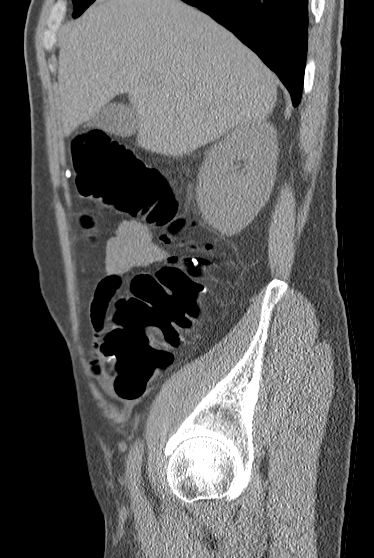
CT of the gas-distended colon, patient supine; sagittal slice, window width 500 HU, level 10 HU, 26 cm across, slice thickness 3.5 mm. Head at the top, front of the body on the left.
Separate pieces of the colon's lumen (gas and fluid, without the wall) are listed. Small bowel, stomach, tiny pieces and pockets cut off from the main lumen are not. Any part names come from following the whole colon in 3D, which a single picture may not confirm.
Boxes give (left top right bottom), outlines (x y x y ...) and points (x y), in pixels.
The plane lies 8 cm right of the midline. 3 separate pieces of colon lumen.
| Part | Place | Width | Content |
| --- | --- | --- | --- |
| hepatic flexure running into the ascending colon | outline (92 131 100 131 109 139 108 145 117 143 145 169 159 175 165 186 151 203 145 201 132 214 123 207 120 209 115 199 107 202 102 195 96 196 92 191 87 195 81 193 77 185 81 173 74 165 73 143 81 138 79 146 85 146) | 3.6 cm | no fluid |
| cecum near the ascending colon | outline (162 269 176 269 202 288 195 290 192 312 183 311 188 324 181 326 173 319 169 321 177 335 175 345 158 325 136 326 152 350 171 354 172 359 164 366 157 363 145 380 143 391 126 398 115 388 115 381 121 377 118 358 114 353 105 354 102 346 112 331 127 328 115 318 130 299 151 310 155 308 133 292 135 278 148 276 167 296 176 296 157 275) | 2.6 cm | no fluid |
| ascending colon | outline (167 192 171 197 170 205 175 206 175 211 173 215 170 219 161 223 159 221 163 217 162 214 154 220 150 221 150 214 166 196) | 1.0 cm | no fluid |